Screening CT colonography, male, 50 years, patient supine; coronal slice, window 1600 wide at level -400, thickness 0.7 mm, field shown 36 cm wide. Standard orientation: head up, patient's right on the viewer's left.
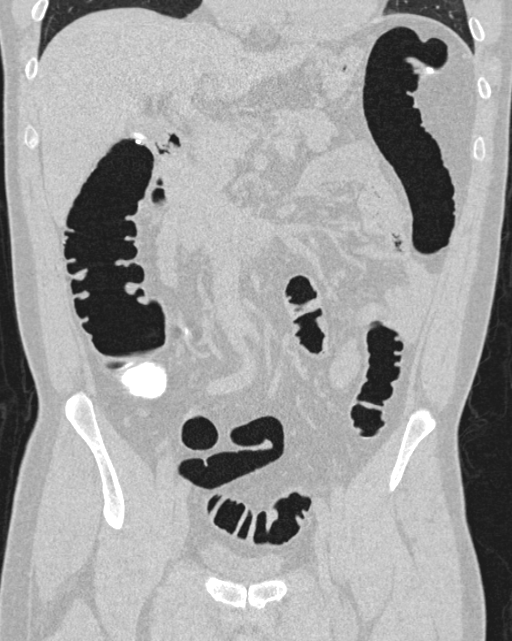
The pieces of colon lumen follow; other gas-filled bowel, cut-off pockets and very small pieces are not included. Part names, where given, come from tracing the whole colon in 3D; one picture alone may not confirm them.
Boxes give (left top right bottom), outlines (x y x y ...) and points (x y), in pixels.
The open lumen of the colon shows in 8 places.
Ascending colon near the cecum, on the patient's right, at outline (136 133 147 143 141 145 151 153 152 167 135 212 123 218 134 224 135 235 123 240 132 241 136 252 113 264 142 269 142 280 126 281 123 290 132 296 140 289 139 304 160 307 164 338 155 348 108 355 83 327 88 316 76 311 75 299 90 292 73 292 71 283 82 281 88 268 68 271 76 258 65 256 65 232 75 231 67 225 68 215 98 163 122 140 135 142): 4.0 cm wide, a little fluid, contrast-tagged, about 460 HU, fluid at (135 133 147 145). Cecum, on the patient's right, at (123 363 165 397): 2.2 cm wide, filled with fluid, tagged bright, near 1520 HU. Sigmoid colon, on the patient's right, at outline (227 499 230 502 235 502 236 505 241 503 244 506 236 522 234 530 231 533 227 531 225 528 220 527 214 521 218 510): 1.5 cm wide, no fluid. Sigmoid colon, near the midline, at (238 512 251 538): 0.5 cm wide, no fluid. Sigmoid colon, near the midline, at outline (294 493 303 498 308 498 310 501 307 510 303 508 300 510 302 517 298 513 294 514 294 519 298 526 297 531 286 541 284 540 280 543 273 543 267 540 255 542 254 535 258 514 264 512 264 531 268 534 273 522 279 517 279 512 275 507 276 504 280 499 287 498): 1.5 cm wide, no fluid. Sigmoid-descending junction, on the patient's left, at outline (356 405 360 405 368 410 376 410 380 412 379 418 383 422 383 424 378 427 373 434 363 435 361 434 364 432 364 430 361 427 354 425 355 420 352 417 351 413 353 407): 1.5 cm wide, filled with gas. Descending colon near the sigmoid colon, on the patient's left, at outline (378 325 394 331 396 335 393 340 402 344 400 350 395 349 392 352 394 356 399 356 399 359 393 363 395 367 398 367 398 373 396 378 389 382 391 393 381 400 382 404 358 398 364 384 368 381 367 373 371 356 368 349 368 333): 1.8 cm wide, no fluid. Descending colon running into the splenic flexure, on the patient's left, at outline (396 28 413 31 423 44 435 38 446 46 445 60 438 67 413 55 403 59 417 75 416 88 405 93 412 98 411 106 418 109 419 126 436 143 453 188 453 225 447 243 432 252 422 252 414 245 414 216 407 192 375 141 365 115 368 60 377 40): 3.4 cm wide, gas-filled, no fluid.